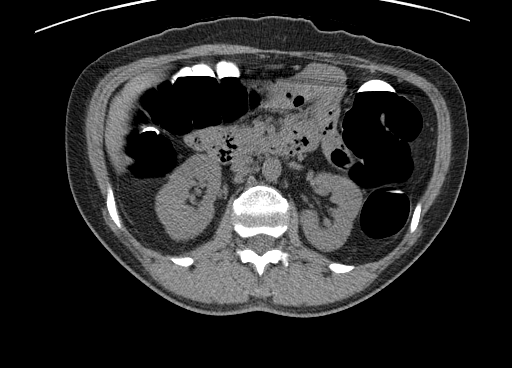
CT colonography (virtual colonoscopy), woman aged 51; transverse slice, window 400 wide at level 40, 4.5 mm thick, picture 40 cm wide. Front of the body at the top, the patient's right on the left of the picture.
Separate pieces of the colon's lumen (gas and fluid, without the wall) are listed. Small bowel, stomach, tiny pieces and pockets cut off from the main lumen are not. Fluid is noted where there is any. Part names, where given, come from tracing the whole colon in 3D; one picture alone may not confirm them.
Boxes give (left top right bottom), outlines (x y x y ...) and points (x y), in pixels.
Patient prone (face down): fluid settles along the anterior wall.
The slice lies about 10 cm above the top of the iliac crests. Colon lumen: 4 pieces.
Hepatic flexure, on the patient's right, at (135 132 173 172): 2.5 cm wide, gas-filled; some tagged residue lies along the wall. Transverse colon running into the hepatic flexure, on the patient's right, at (148 65 246 132): 3.9 cm wide, 10% of it is fluid, contrast-tagged, about 1020 HU, up to 12 mm deep, fluid at (180 65 236 79). Transverse colon, on the patient's left, at (343 80 420 184): 3.0 cm wide, fluid fills about 5%, tagged (1090 HU), up to 11 mm deep, fluid at (359 80 393 93). Descending colon, on the patient's left, at (361 192 408 236): 3.2 cm wide.